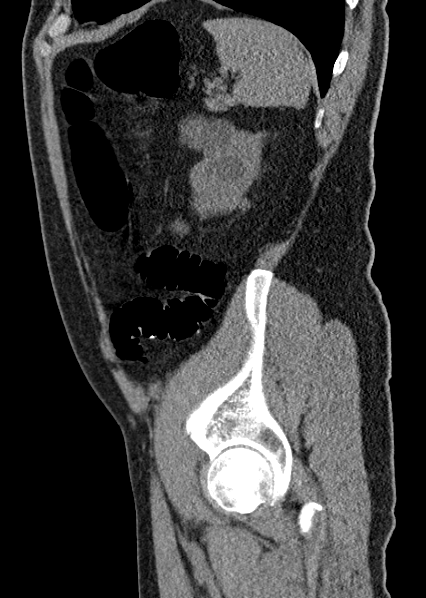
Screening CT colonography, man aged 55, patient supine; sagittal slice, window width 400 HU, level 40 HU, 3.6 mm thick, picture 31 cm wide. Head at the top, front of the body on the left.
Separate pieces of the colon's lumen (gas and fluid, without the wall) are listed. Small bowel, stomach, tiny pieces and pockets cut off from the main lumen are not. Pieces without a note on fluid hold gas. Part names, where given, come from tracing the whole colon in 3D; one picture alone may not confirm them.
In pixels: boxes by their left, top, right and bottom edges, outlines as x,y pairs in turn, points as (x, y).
The plane lies 10 cm left of the midline. The open lumen of the colon shows in 6 places.
| Part | Place | Width |
| --- | --- | --- |
| transverse colon | (l=64, t=90, r=89, b=121) | 1.7 cm |
| transverse colon | (l=69, t=65, r=88, b=87) | 1.4 cm |
| transverse colon | (l=71, t=124, r=124, b=228) | 2.9 cm |
| left colic (splenic) flexure running into the transverse colon | (l=97, t=21, r=178, b=96) | 4.0 cm |
| sigmoid colon near the descending colon | outline (195,297,208,310,204,316,194,321,195,326,190,333,177,338,167,331,160,338,157,333,146,335,143,326,137,324,135,329,138,334,131,333,127,339,130,342,136,341,132,348,137,352,126,354,118,348,111,332,111,323,114,314,126,304,138,298,150,298,165,312,167,308,171,309,171,302,188,304,188,298) | 2.1 cm |
| junction of the sigmoid and descending colon | outline (163,247,169,247,176,252,173,257,175,261,179,260,182,253,187,253,188,261,191,261,194,255,197,256,198,268,203,262,207,262,220,272,222,268,219,265,223,265,220,293,212,295,199,290,190,290,188,287,186,289,184,286,179,287,180,284,177,282,171,289,166,283,158,286,149,282,150,274,148,272,144,274,140,266,143,259,150,258) | 2.1 cm |